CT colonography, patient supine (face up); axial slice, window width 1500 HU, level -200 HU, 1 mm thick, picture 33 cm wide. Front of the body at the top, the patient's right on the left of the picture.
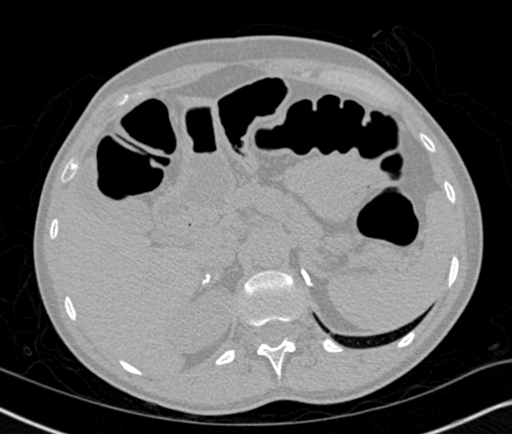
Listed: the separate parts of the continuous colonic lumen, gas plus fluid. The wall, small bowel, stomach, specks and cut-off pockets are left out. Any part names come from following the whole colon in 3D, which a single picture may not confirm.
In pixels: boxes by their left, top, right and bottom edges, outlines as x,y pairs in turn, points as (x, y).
Level: about 13 cm above the top of the iliac crests. The open lumen of the colon shows in 5 places.
1. Colon, on the patient's right: outline (107,136,134,153,168,159,168,163,163,164,151,156,148,158,152,168,162,171,159,183,151,190,126,194,121,198,105,194,98,185,97,152,100,142); 3.0 cm wide; filled with gas.
2. Colon, on the patient's right: outline (150,99,160,101,166,108,175,140,174,149,170,153,131,136,121,123,128,113); 2.5 cm wide; gas only.
3. Colon, on the patient's left: outline (326,95,337,97,340,109,345,101,359,105,363,109,360,121,363,127,371,122,372,112,391,118,396,126,395,146,365,157,354,145,345,152,335,148,328,153,317,146,297,153,286,146,257,145,257,132,283,125,292,105,308,100,315,112,318,101); 2.8 cm wide; filled with gas.
4. Colon, on the patient's left: (l=357, t=189, r=417, b=244); 3.0 cm wide; gas only.
5. Colon, on the patient's left: (l=381, t=154, r=401, b=175); 1.0 cm wide; no fluid.